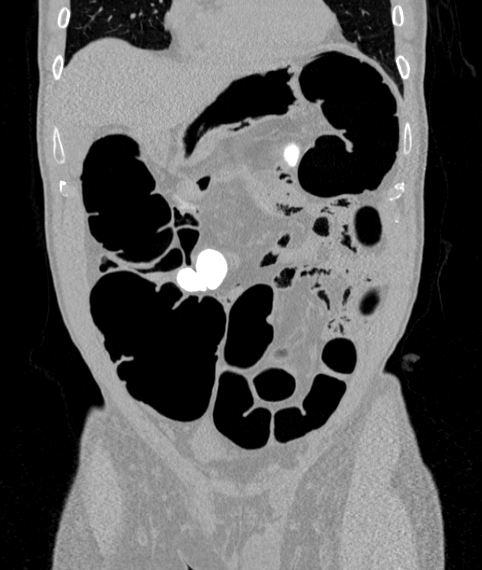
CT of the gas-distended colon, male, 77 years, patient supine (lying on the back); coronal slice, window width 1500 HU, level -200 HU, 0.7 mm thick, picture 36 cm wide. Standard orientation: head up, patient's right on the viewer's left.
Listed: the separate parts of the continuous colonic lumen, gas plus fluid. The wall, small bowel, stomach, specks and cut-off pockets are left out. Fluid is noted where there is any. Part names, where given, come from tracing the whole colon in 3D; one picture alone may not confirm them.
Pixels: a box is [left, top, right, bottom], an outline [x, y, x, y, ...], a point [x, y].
The open lumen of the colon shows in 12 places.
Transverse colon running into the hepatic flexure, on the patient's right, at [81, 135, 172, 261]: 4.8 cm wide. Cecum near the ascending colon, on the patient's right, at [90, 272, 225, 420]: 6.1 cm wide. Transverse colon, near the midline, at [177, 249, 226, 290]: 2.3 cm wide, filled with fluid, tagged bright, near 1430 HU. Sigmoid colon, near the midline, at [213, 372, 270, 448]: 2.5 cm wide. Sigmoid colon, near the midline, at [225, 284, 272, 366]: 3.1 cm wide. Sigmoid colon, on the patient's left, at [254, 369, 294, 400]: 2.3 cm wide. Sigmoid colon, on the patient's left, at outline [320, 374, 343, 381, 345, 385, 334, 410, 319, 427, 284, 442, 277, 440, 275, 414, 282, 409, 294, 407, 305, 416, 307, 413, 303, 402, 311, 390, 315, 377]: 2.3 cm wide. Transverse colon, on the patient's left, at [285, 145, 297, 165]: 1.0 cm wide, fluid-filled, almost no gas, tagged bright, near 1080 HU. Transverse colon near the splenic flexure, on the patient's left, at [298, 52, 398, 196]: 4.6 cm wide. Sigmoid colon, on the patient's left, at [322, 338, 355, 372]: 2.4 cm wide. Descending colon, on the patient's left, at [356, 207, 380, 244]: 1.8 cm wide. Junction of the sigmoid and descending colon, on the patient's left, at [362, 293, 377, 313]: 0.8 cm wide.